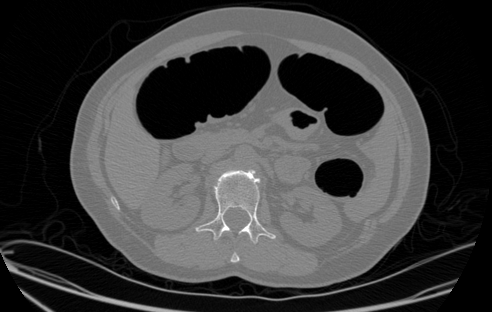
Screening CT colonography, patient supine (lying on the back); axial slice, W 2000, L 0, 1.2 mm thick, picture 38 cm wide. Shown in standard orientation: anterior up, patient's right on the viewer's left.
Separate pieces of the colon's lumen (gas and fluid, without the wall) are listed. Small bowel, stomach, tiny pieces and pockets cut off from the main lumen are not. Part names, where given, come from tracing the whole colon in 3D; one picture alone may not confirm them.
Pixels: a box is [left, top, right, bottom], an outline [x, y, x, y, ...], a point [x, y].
The slice lies about 10 cm above the top of the iliac crests. Colon lumen: 3 pieces.
1. Hepatic flexure, on the patient's right: [137, 46, 269, 138]; 5.1 cm wide; gas only.
2. Transverse colon, on the patient's left: outline [308, 53, 351, 70, 376, 90, 383, 109, 372, 126, 354, 134, 336, 133, 326, 122, 326, 106, 316, 110, 282, 85, 278, 74, 282, 61, 294, 54, 300, 58]; 4.2 cm wide; no fluid.
3. Descending colon, on the patient's left: [315, 159, 362, 196]; 2.9 cm wide; no fluid.